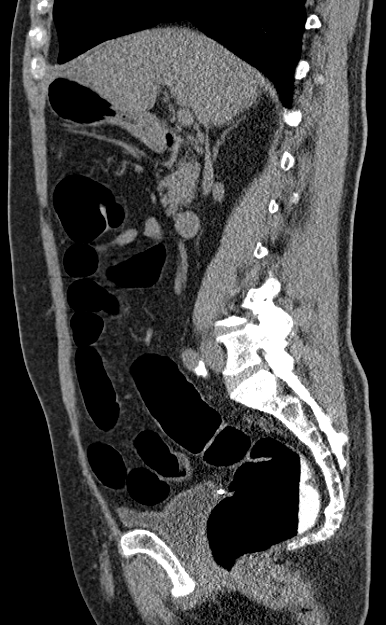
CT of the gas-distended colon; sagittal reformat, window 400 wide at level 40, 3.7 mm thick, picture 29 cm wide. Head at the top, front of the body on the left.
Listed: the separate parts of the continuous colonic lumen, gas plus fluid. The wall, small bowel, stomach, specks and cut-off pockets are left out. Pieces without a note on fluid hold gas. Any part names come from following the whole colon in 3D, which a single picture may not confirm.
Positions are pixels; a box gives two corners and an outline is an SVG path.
Patient supine (face up): fluid settles along the back wall.
The plane lies 3 cm right of the midline. 5 separate pieces of colon lumen.
| Part | Place | Width | Content |
| --- | --- | --- | --- |
| transverse colon | x1=55 y1=177 x2=110 y2=240 | 3.1 cm | gas |
| transverse colon | x1=108 y1=206 x2=121 y2=224 | 1.0 cm | gas |
| sigmoid colon | outline M151 357L173 363L200 401L219 418L199 451L194 452L178 442L150 410L137 382L134 366Z | 3.4 cm | gas |
| upper rectum or lowest sigmoid colon | x1=205 y1=428 x2=247 y2=462 | 2.2 cm | gas |
| rectum near the sigmoid colon | outline M266 439L306 463L311 479L302 484L319 492L320 512L313 525L301 533L221 561L209 538L210 517L220 503L236 494L237 490L231 487L239 470L276 457L252 456L257 443Z | 5.5 cm | fluid fills about 15%, tagged (310 HU), up to 20 mm deep, fluid at x1=294 y1=460 x2=320 y2=533 |